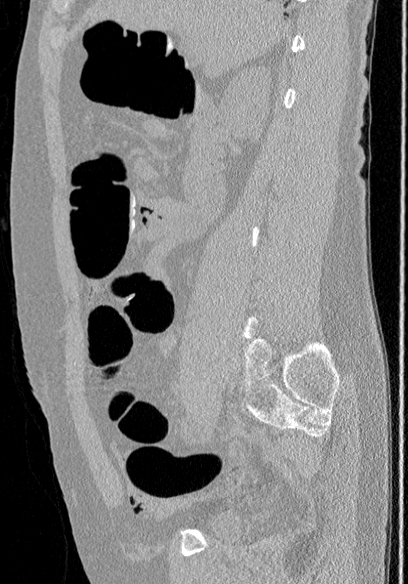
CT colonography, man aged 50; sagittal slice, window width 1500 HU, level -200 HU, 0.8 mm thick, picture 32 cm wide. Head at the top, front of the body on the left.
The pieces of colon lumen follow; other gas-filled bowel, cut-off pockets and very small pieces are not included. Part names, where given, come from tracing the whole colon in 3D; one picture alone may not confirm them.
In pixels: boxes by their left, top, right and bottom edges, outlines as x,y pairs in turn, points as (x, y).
Position: supine, as the fluid layers on the back side.
The plane lies 5 cm right of the midline. Colon lumen: 7 pieces.
Colon at (l=70, t=154, r=135, b=278): 4.7 cm wide, about 5% fluid, contrast-tagged, about 260 HU, up to 6 mm deep, fluid at (l=128, t=196, r=135, b=238). Colon at outline (107,20,117,24,125,38,127,30,135,33,137,47,142,44,143,33,163,33,164,56,174,49,182,57,183,67,210,97,209,110,184,113,181,107,177,117,170,118,88,97,80,82,89,56,83,37,86,31): 5.1 cm wide, 5% of it is fluid, not tagged, about 80 HU, up to 16 mm deep, fluid at (l=193, t=79, r=212, b=113). Colon at (l=88, t=305, r=132, b=365): 3.2 cm wide, no fluid. Colon at outline (123,392,126,392,129,395,131,395,133,399,116,419,112,419,109,413,111,402,117,395,120,393,122,394): 1.2 cm wide, gas only. Colon at (l=112, t=273, r=173, b=332): 3.4 cm wide, no fluid. Colon at (l=119, t=402, r=167, b=443): 3.0 cm wide, no fluid. Colon at (l=126, t=447, r=220, b=497): 3.5 cm wide, gas only.